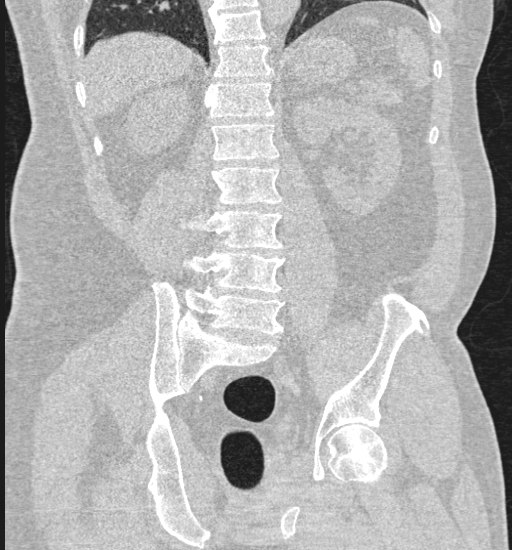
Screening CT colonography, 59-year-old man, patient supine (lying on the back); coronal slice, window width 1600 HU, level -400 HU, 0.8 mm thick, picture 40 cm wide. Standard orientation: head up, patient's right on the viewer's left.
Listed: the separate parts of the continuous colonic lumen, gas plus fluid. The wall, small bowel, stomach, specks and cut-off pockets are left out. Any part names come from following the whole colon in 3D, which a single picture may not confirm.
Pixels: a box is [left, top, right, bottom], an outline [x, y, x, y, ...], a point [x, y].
2 separate pieces of colon lumen.
1. Rectum, near the midline: [221, 432, 262, 488]; 3.2 cm wide; gas-filled, no fluid.
2. Upper rectum or lowest sigmoid colon, near the midline: [224, 377, 274, 421]; 3.4 cm wide; gas only.